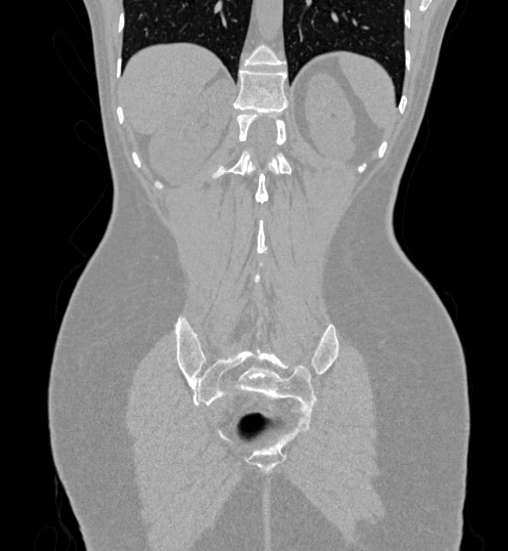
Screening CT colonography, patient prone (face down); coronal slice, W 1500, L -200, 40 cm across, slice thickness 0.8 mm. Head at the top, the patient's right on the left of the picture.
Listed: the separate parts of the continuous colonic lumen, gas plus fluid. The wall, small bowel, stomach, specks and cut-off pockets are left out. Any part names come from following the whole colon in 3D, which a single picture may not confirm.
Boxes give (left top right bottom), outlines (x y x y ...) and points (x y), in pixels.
Colon lumen: one piece.
| Part | Side | Place | Width | Content |
| --- | --- | --- | --- | --- |
| rectosigmoid region | near the midline | (239 414 265 435) | 1.4 cm | filled with gas |